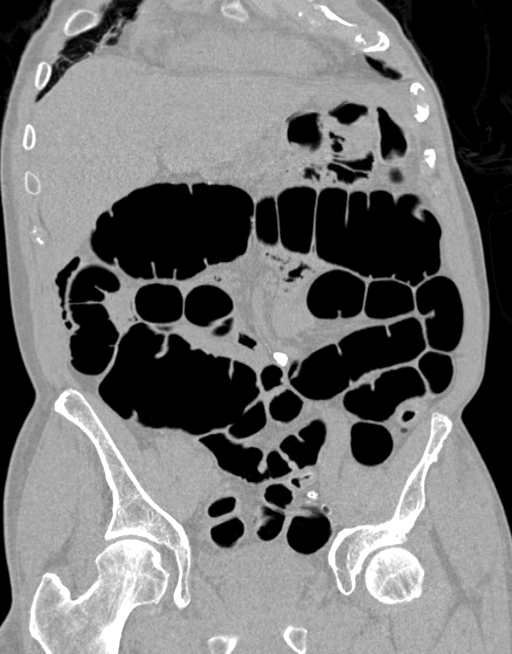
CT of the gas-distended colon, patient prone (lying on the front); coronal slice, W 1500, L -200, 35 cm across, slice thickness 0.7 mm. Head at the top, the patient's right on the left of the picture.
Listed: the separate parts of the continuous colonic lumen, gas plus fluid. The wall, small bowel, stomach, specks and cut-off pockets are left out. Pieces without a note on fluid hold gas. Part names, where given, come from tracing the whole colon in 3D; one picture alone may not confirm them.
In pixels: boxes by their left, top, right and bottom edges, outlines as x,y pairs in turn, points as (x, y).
Colon lumen: 8 pieces.
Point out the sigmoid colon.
Near the midline, (l=209, t=497, r=234, b=516), 0.9 cm wide; near the midline, (l=211, t=518, r=242, b=545), 1.5 cm wide; on the patient's left, (l=287, t=514, r=329, b=552), 2.4 cm wide.
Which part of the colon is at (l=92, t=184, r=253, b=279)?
Transverse colon running into the right colic (hepatic) flexure, 5.3 cm wide.
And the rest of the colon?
Cecum near the ascending colon, on the patient's right, outline (139,323,154,335,163,336,155,359,165,355,170,348,169,336,176,335,192,351,229,359,230,380,235,362,249,367,255,374,258,392,242,414,261,402,263,426,245,437,236,437,230,432,233,423,191,433,181,427,145,425,135,408,129,417,122,417,103,399,99,386,115,364,122,338), 5.3 cm wide.
Transverse colon, on the patient's left, (l=256, t=198, r=277, b=244), 1.5 cm wide.
Transverse colon, on the patient's left, (l=278, t=187, r=315, b=252), 2.4 cm wide.
Transverse colon, on the patient's left, (l=316, t=188, r=440, b=284), 4.8 cm wide.